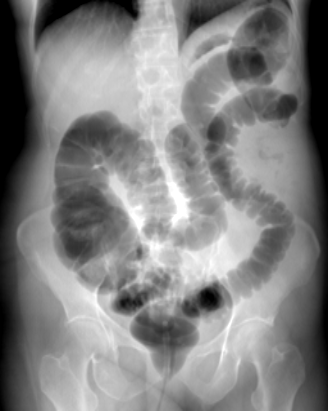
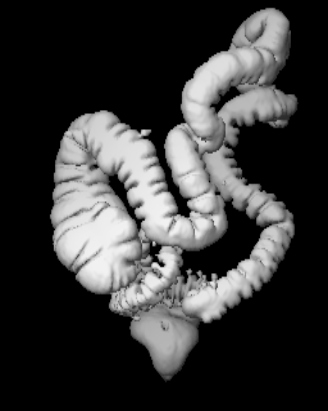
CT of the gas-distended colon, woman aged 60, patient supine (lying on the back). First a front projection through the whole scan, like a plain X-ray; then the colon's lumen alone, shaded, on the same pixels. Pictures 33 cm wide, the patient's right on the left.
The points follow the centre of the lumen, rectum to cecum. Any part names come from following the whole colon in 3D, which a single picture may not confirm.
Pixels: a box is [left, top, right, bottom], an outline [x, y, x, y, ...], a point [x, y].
Rectum: [168, 372], [171, 344], [171, 318], [185, 316].
Upper rectum or lowest sigmoid colon: [185, 316], [152, 311], [163, 285].
Sigmoid colon: [163, 285], [140, 288], [141, 261], [141, 247], [148, 233], [178, 244], [171, 268], [147, 296], [126, 305], [121, 306], [145, 295], [183, 290], [211, 298], [207, 301], [195, 307], [227, 292], [259, 271], [263, 264].
Sigmoid-descending junction: [263, 264], [277, 236], [263, 206], [247, 196].
Descending colon: [247, 196], [219, 169], [221, 132], [247, 107], [281, 107], [271, 106], [250, 78], [243, 41], [249, 35].
Splenic flexure: [249, 35], [275, 22], [269, 57].
Transverse colon: [269, 57], [247, 65], [212, 77], [198, 111], [207, 138], [177, 144], [190, 177], [211, 209], [198, 238], [161, 230], [150, 194], [136, 160], [120, 150].
Right colic (hepatic) flexure: [120, 150], [93, 134], [78, 154].
Ascending colon: [78, 154], [81, 193], [83, 202].
Cecum-ascending junction: [83, 202], [91, 229].
Cecum: [91, 229], [105, 254], [108, 263].
Length along the centre, lowest rectum to cecum: 197 cm. Gas 1,530 mL, fluid 80 mL. The lumen is widest in the cecum-ascending junction (4.2 cm). The splenic flexure is 18 cm and the hepatic flexure 6 cm above the top of the iliac crests. The transverse colon reaches down to 4 cm below the top of the iliac crests.